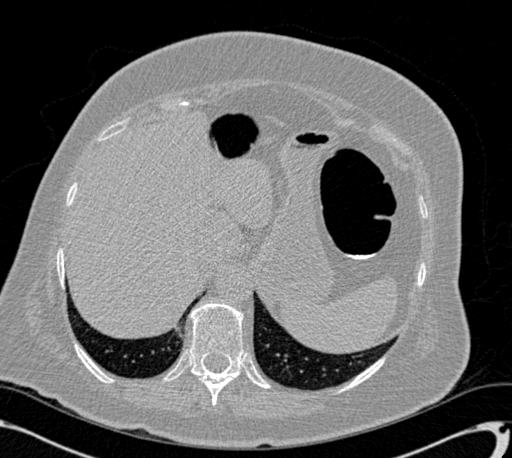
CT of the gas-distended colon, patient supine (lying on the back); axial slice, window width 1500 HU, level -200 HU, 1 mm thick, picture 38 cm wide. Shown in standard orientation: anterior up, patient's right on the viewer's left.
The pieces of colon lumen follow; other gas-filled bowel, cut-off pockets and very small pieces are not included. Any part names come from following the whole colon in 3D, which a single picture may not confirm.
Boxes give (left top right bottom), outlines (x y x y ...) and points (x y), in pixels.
Level: about 16 cm above the iliac crests. The open lumen of the colon shows in 2 places.
Loop of colon, near the midline, at (211 114 257 157): 2.8 cm wide, no fluid. Loop of colon, on the patient's left, at (321 149 395 258): 4.7 cm wide, a little fluid, contrast-tagged, about 820 HU, up to 4 mm deep, fluid at (347 254 372 258).